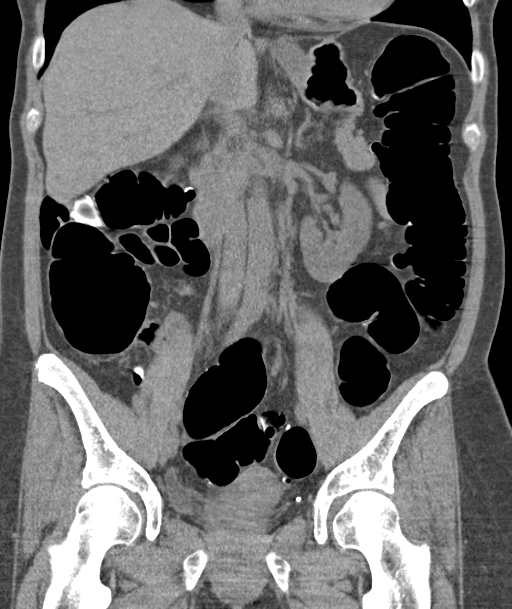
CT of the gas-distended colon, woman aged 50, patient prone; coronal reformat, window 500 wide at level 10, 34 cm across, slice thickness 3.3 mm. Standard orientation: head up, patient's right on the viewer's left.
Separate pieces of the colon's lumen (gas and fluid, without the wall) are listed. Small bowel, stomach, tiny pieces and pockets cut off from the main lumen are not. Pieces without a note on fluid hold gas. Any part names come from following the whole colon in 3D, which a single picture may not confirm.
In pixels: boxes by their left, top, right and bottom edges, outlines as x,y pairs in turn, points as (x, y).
11 separate pieces of colon lumen.
1. Ascending colon, on the patient's right: (l=51, t=224, r=148, b=352); 6.0 cm wide.
2. Hepatic flexure running into the ascending colon, on the patient's right: (l=71, t=199, r=100, b=225); 1.5 cm wide; filled with fluid, tagged (600 HU).
3. Hepatic flexure, on the patient's right: outline (123,171,130,171,136,186,142,184,141,176,147,175,167,193,171,188,179,188,183,194,190,191,194,196,175,215,169,206,167,217,162,201,159,217,154,212,148,223,136,221,127,226,109,225,97,196,103,187,111,183,112,177); 2.9 cm wide.
4. Sigmoid colon, near the midline: outline (244,340,257,345,264,373,263,393,248,411,216,431,196,437,189,432,184,420,190,391,210,368,222,365,221,357,228,350); 3.5 cm wide.
5. Sigmoid colon, on the patient's right: outline (250,416,254,416,258,431,267,441,265,448,261,457,254,456,244,465,235,457,233,463,237,471,228,482,214,482,201,473,185,455,185,449,189,445,210,441,216,444,222,435); 2.3 cm wide.
6. Sigmoid colon, near the midline: (l=262, t=415, r=287, b=437); 0.8 cm wide; part gas, part fluid.
7. Sigmoid colon, near the midline: (l=277, t=428, r=314, b=477); 2.4 cm wide.
8. Sigmoid colon, on the patient's left: outline (360,265,375,265,388,272,415,318,416,336,399,352,384,347,370,331,370,326,381,317,379,308,363,319,353,320,337,314,331,307,330,288); 3.0 cm wide.
9. Junction of the sigmoid and descending colon, on the patient's left: (l=339, t=338, r=388, b=404); 2.7 cm wide.
10. Transverse colon near the left colic (splenic) flexure, on the patient's left: outline (444,77,452,81,444,90,452,92,452,114,447,123,426,123,448,132,448,140,434,145,447,147,444,156,463,214,458,226,465,234,458,238,464,241,463,257,447,261,463,265,455,277,462,281,461,297,455,308,443,303,451,315,441,319,418,308,407,290,409,283,425,288,427,278,413,263,394,262,395,255,414,247,407,233,415,222,399,223,390,213,387,199,395,181,372,146,390,149,383,141,393,129,386,120,401,112,389,108,379,116,378,106); 4.0 cm wide.
11. Left colic (splenic) flexure, on the patient's left: (l=373, t=36, r=444, b=90); 2.9 cm wide.